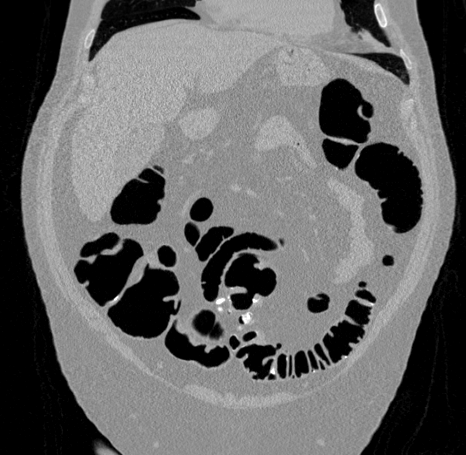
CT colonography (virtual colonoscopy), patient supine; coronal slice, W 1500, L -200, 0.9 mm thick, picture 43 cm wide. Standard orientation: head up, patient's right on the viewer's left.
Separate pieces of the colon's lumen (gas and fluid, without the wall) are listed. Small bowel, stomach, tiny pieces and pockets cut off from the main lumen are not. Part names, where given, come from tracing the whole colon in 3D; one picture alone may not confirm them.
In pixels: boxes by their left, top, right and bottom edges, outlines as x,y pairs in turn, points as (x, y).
The open lumen of the colon shows in 18 places.
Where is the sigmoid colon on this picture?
On the patient's right, outline (203,310,211,312,214,316,212,326,214,327,216,324,218,325,218,329,221,331,219,335,210,335,209,332,204,334,196,328,194,320,196,316), 1.7 cm wide, gas only; near the midline, outline (244,254,252,255,257,260,252,264,254,268,260,271,269,268,275,275,275,284,268,294,255,292,247,308,236,308,231,295,246,294,248,290,244,286,229,286,225,283,225,279,233,261), 2.4 cm wide, gas, with bright residue at its wall; near the midline, (l=230, t=336, r=239, b=349), 0.7 cm wide, filled with gas; near the midline, outline (254,344,264,347,270,345,275,349,274,354,264,356,261,359,262,366,264,366,269,360,272,360,269,365,267,374,262,378,253,377,256,376,258,373,255,370,250,370,248,366,245,366,244,362,249,356,248,352,245,352,242,356,237,356,239,350), 1.4 cm wide, filled with gas; near the midline, (l=244, t=332, r=255, b=340), 0.5 cm wide, gas-filled, no fluid; on the patient's left, (l=278, t=354, r=285, b=377), 0.7 cm wide, gas-filled, no fluid; on the patient's left, (l=295, t=351, r=307, b=376), 1.1 cm wide, no fluid; on the patient's left, (l=308, t=351, r=317, b=368), 0.5 cm wide, gas-filled, no fluid; on the patient's left, (l=315, t=344, r=328, b=363), 0.5 cm wide, no fluid; on the patient's left, outline (351,301,370,308,368,309,369,314,366,315,368,320,360,325,363,333,361,337,360,335,356,336,356,340,358,341,348,342,347,344,350,348,348,353,342,354,334,362,323,339,327,334,333,337,334,334,331,328,334,326,337,327,343,321,360,326,358,322,345,313), 1.8 cm wide, gas only; on the patient's left, (l=357, t=290, r=374, b=301), 0.7 cm wide, no fluid; on the patient's left, (l=383, t=255, r=392, b=264), 0.8 cm wide, gas only.
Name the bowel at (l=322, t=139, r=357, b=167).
Descending colon near the left colic (splenic) flexure, 1.9 cm wide, filled with gas.
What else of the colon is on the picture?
Ascending colon near the cecum, on the patient's right, outline (109,233,116,234,118,238,112,247,100,250,100,255,116,255,126,240,135,241,142,254,134,261,119,292,101,305,87,288,90,282,87,279,79,281,74,270,79,261,92,264,97,258,97,253,83,256,82,248,88,242,96,241), 3.5 cm wide, filled with gas.
Cecum, on the patient's right, outline (147,265,149,269,165,270,173,274,177,291,163,296,161,300,173,301,175,310,179,302,176,313,169,314,165,328,159,334,148,337,127,333,108,315,109,309,121,300,126,290,141,281), 4.4 cm wide, no fluid.
Transverse colon near the hepatic flexure, on the patient's right, (l=111, t=169, r=164, b=223), 3.5 cm wide, no fluid.
Descending colon running into the left colic (splenic) flexure, on the patient's left, (l=319, t=79, r=371, b=142), 3.5 cm wide, no fluid.
Descending colon, on the patient's left, outline (378,143,395,146,397,154,402,153,411,161,420,180,419,218,403,232,397,232,397,227,383,218,382,203,387,198,380,197,380,190,356,172,356,162,362,150), 3.8 cm wide, no fluid.